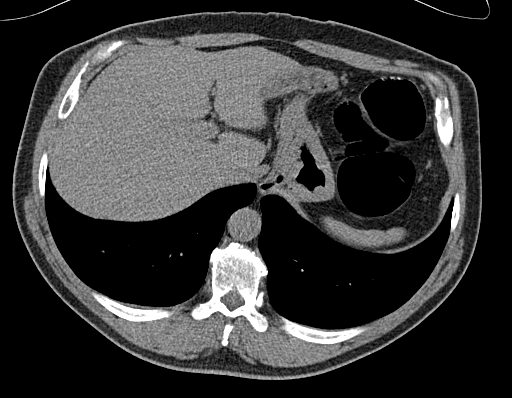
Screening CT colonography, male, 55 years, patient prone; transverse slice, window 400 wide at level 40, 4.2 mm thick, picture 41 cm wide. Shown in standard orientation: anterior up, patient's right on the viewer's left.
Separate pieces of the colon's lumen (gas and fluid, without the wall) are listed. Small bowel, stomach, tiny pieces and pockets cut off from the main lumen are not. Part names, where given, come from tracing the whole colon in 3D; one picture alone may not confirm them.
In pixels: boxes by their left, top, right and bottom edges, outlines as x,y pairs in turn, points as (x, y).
Height: about 19 cm above the top of the iliac crests. The open lumen of the colon shows in 4 places.
| Part | Side | Place | Width | Content |
| --- | --- | --- | --- | --- |
| splenic flexure | on the patient's left | outline (346,102,351,102,354,104,358,114,357,118,370,133,370,136,350,139,347,137,347,133,341,130,336,121,336,112,340,106) | 1.8 cm | a trace of fluid |
| descending colon running into the splenic flexure | on the patient's left | (l=338, t=155, r=412, b=214) | 4.5 cm | filled with gas |
| splenic flexure | on the patient's left | outline (375,141,382,143,383,146,379,149,373,148,369,151,358,151,355,153,349,152,349,148,354,144,363,144) | 0.8 cm | filled with gas |
| splenic flexure | on the patient's left | (l=362, t=78, r=423, b=138) | 3.9 cm | almost all gas |